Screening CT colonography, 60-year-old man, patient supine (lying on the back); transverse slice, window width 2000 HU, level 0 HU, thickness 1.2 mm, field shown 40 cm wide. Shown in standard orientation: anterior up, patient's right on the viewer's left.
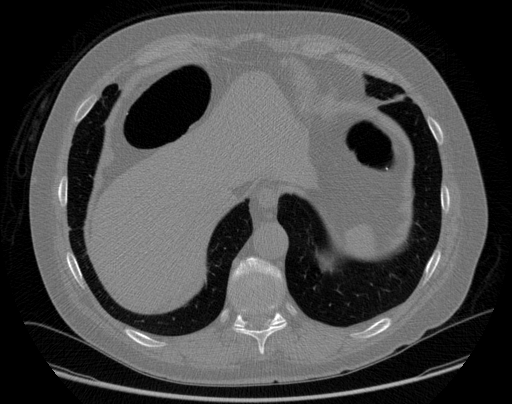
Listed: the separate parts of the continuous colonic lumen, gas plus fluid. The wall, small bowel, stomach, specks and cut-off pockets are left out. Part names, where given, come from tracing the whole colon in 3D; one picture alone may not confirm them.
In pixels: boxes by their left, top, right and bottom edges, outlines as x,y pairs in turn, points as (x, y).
Level: about 18 cm above the top of the iliac crests. 2 separate pieces of colon lumen.
1. Transverse colon, on the patient's right: (l=124, t=66, r=210, b=148); 4.4 cm wide; filled with gas.
2. Splenic flexure, on the patient's left: (l=347, t=121, r=392, b=168); 2.6 cm wide; filled with gas.